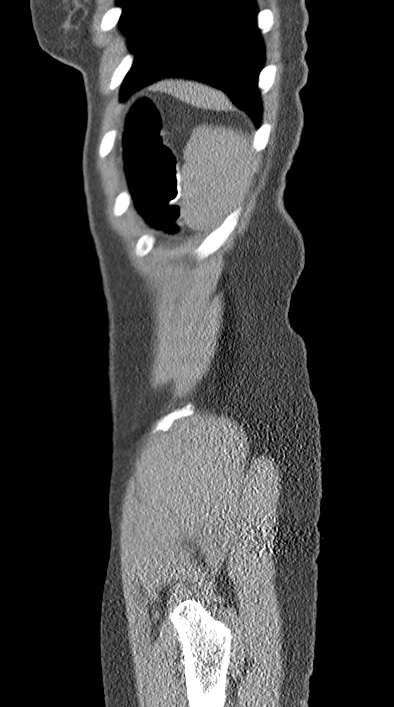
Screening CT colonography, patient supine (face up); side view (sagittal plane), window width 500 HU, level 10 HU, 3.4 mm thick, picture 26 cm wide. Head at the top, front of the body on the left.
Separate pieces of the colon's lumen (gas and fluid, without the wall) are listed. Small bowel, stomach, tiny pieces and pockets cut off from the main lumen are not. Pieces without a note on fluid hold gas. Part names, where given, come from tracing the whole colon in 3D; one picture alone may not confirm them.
In pixels: boxes by their left, top, right and bottom edges, outlines as x,y pairs in turn, points as (x, y).
The plane lies 12 cm left of the midline. The open lumen of the colon shows in one place.
Descending colon running into the left colic (splenic) flexure at (l=125, t=102, r=177, b=230): 3.2 cm wide, gas, with bright residue at its wall.